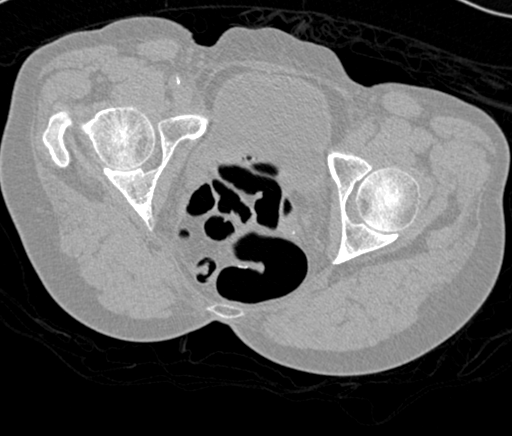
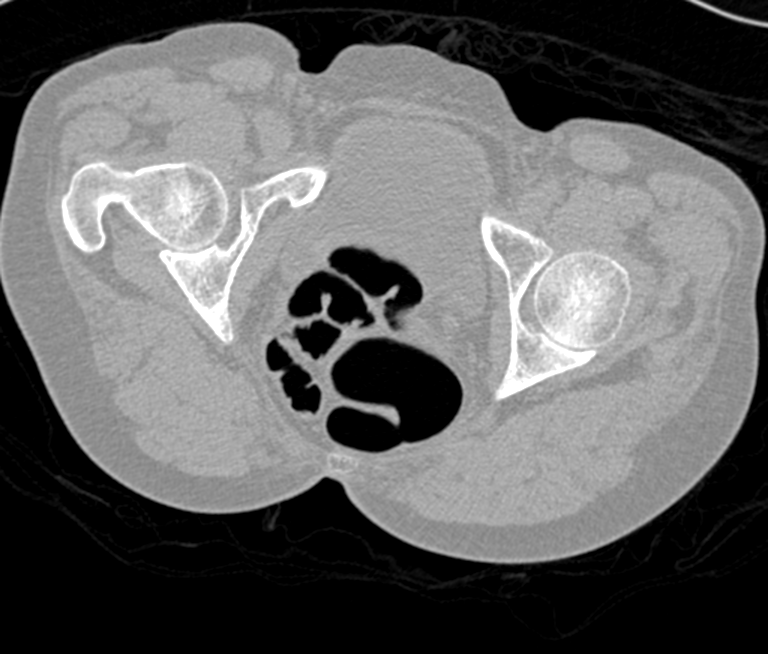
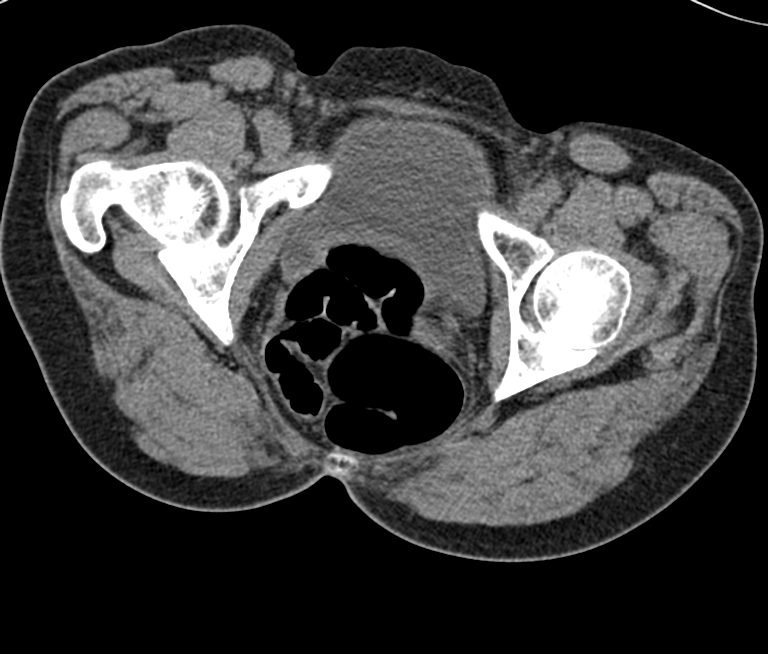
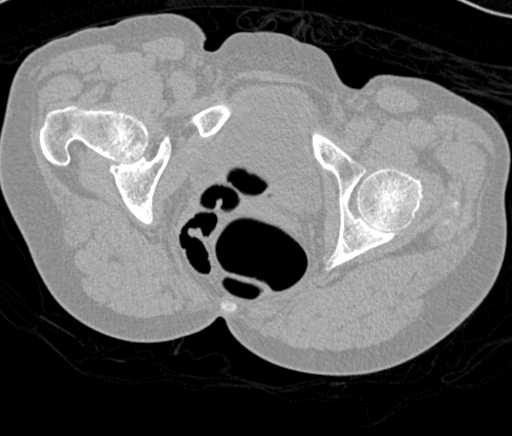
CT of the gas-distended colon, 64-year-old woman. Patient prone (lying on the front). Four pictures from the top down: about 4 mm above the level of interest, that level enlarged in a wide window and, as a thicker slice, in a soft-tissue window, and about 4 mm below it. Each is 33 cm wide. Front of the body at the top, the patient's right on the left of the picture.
Height: about 14 cm below the top of the iliac crests.
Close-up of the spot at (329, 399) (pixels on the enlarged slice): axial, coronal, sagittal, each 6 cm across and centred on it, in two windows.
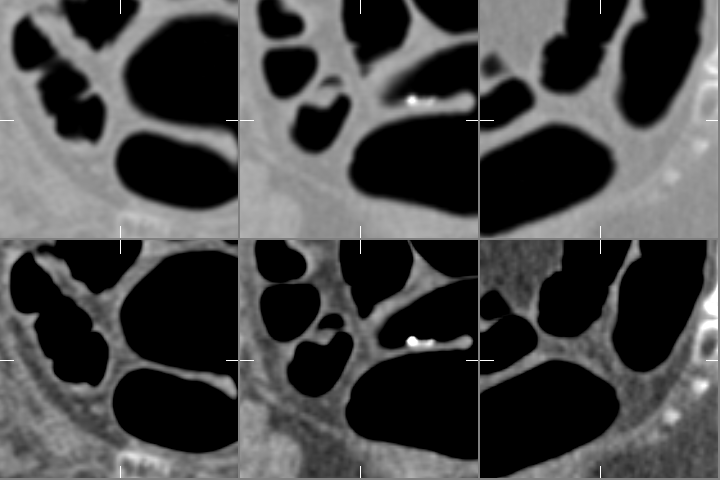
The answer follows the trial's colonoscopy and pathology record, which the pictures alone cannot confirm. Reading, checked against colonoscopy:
No polyp was recorded on CT or at colonoscopy, so this is likely a fold or residue.